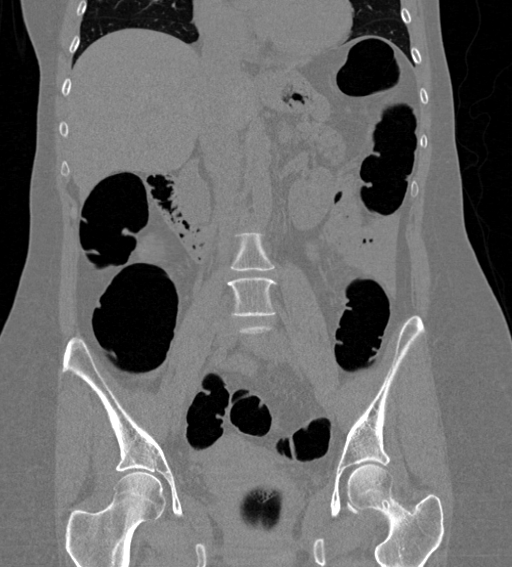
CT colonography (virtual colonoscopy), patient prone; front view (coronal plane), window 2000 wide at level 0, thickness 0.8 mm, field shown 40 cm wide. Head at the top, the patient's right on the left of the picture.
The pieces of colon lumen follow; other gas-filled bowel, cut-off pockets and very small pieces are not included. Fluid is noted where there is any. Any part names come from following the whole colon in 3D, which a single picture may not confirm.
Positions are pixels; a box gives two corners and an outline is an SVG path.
The open lumen of the colon shows in 10 places.
1. Transverse colon running into the hepatic flexure, on the patient's right: x1=80 y1=173 x2=147 y2=266; 4.1 cm wide.
2. Stretch from the ascending colon to the cecum, on the patient's right: x1=92 y1=264 x2=177 y2=372; 5.9 cm wide.
3. Sigmoid colon, on the patient's right: x1=187 y1=375 x2=228 y2=447; 2.4 cm wide.
4. Sigmoid colon, near the midline: x1=231 y1=396 x2=270 y2=435; 2.3 cm wide.
5. Rectum, near the midline: outline M255 498L256 502L262 507L267 503L269 499L273 498L272 500L274 505L277 506L278 509L274 519L267 517L263 514V510H257V512H260L256 515L250 513L252 511H249L246 507L249 503L248 499L254 500Z; 1.1 cm wide.
6. Sigmoid colon, near the midline: x1=277 y1=440 x2=290 y2=456; 0.6 cm wide.
7. Sigmoid colon, on the patient's left: x1=293 y1=419 x2=329 y2=460; 2.2 cm wide.
8. Descending colon near the sigmoid colon, on the patient's left: x1=335 y1=280 x2=389 y2=369; 3.1 cm wide.
9. Splenic flexure, on the patient's left: x1=337 y1=39 x2=398 y2=95; 3.8 cm wide.
10. Descending colon, on the patient's left: x1=360 y1=105 x2=415 y2=214; 3.1 cm wide.